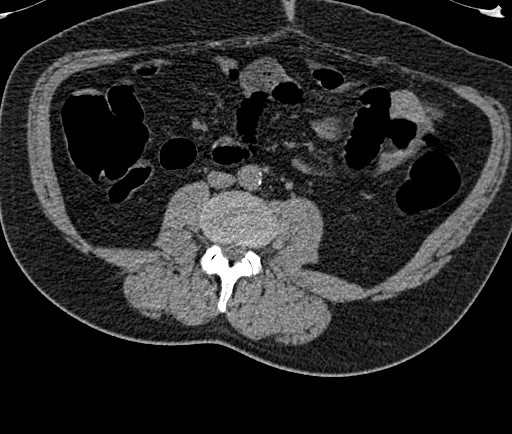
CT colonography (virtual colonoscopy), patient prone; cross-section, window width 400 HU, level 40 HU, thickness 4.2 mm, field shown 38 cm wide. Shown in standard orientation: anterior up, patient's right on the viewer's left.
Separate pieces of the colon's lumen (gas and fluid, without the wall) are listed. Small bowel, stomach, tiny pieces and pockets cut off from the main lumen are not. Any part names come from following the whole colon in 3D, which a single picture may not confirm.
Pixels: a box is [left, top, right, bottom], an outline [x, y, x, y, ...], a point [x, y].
The slice lies about 3 cm above the iliac crests. Colon lumen: 3 pieces.
Cecum, on the patient's right, at outline [81, 97, 102, 98, 112, 122, 120, 128, 141, 125, 146, 130, 135, 159, 118, 176, 108, 175, 103, 165, 93, 175, 73, 158, 63, 110, 70, 98]: 3.8 cm wide, no fluid. Sigmoid colon, on the patient's left, at [390, 123, 412, 140]: 1.2 cm wide, no fluid. Descending colon, on the patient's left, at [398, 157, 458, 211]: 3.1 cm wide, no fluid.